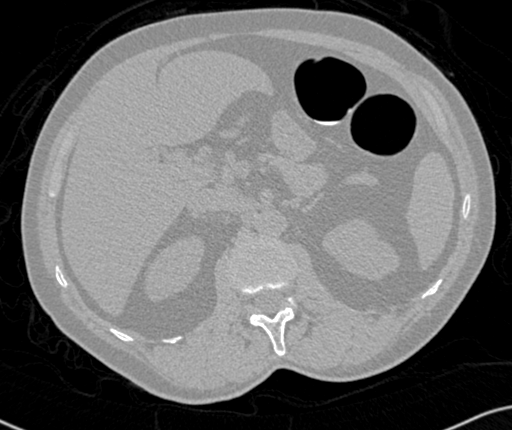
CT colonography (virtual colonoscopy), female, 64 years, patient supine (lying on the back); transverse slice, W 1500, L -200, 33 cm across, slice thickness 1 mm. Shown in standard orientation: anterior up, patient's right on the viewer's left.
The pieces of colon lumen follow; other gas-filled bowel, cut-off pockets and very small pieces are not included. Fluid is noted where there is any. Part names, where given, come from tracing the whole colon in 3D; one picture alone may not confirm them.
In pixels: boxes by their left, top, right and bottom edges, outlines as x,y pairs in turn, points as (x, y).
Height: about 9 cm above the iliac crests. 2 separate pieces of colon lumen.
| Part | Side | Place | Width | Content |
| --- | --- | --- | --- | --- |
| loop of colon | on the patient's left | (l=295, t=57, r=365, b=120) | 3.7 cm | gas, with bright residue at its wall |
| loop of colon | on the patient's left | (l=351, t=95, r=415, b=154) | 3.8 cm | gas |